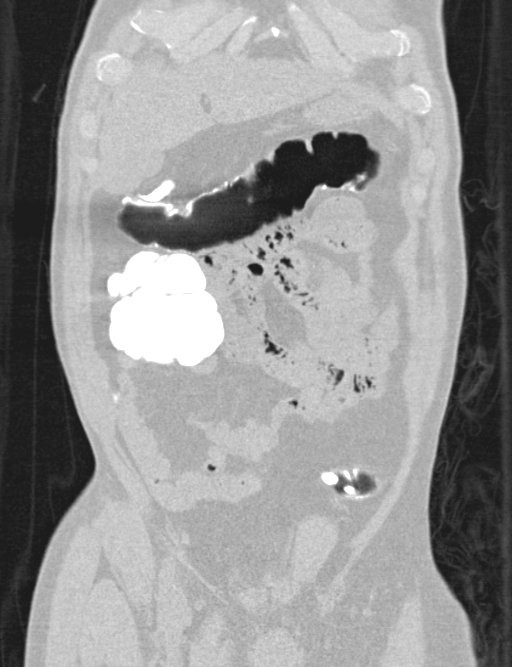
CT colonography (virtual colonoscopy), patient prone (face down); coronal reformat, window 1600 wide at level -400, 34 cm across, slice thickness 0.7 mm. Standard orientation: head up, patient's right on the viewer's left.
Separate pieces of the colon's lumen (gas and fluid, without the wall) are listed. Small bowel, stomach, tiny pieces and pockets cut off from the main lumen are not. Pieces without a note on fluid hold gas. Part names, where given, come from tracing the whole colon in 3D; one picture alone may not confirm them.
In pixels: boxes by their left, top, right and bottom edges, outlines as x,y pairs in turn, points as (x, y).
The open lumen of the colon shows in 3 places.
Cecum near the ascending colon, on the patient's right, at (l=108, t=251, r=219, b=363): 5.5 cm wide, fluid-filled, almost no gas, tagged bright, near 970 HU. Transverse colon, across the midline, at outline (328,132,335,140,339,134,363,137,375,156,372,172,369,175,368,170,362,170,339,186,320,182,301,208,293,207,288,215,279,213,251,233,231,241,219,240,212,247,198,250,169,250,136,240,122,223,125,198,148,196,163,182,170,181,173,186,166,195,138,201,170,204,173,210,187,213,189,204,203,194,236,180,248,182,261,170,261,163,272,165,283,143,300,141,313,154,313,137): 3.4 cm wide, gas-filled; some tagged residue lies along the wall. Sigmoid colon, on the patient's left, at (l=322, t=469, r=371, b=497): 1.7 cm wide, both gas and fluid.